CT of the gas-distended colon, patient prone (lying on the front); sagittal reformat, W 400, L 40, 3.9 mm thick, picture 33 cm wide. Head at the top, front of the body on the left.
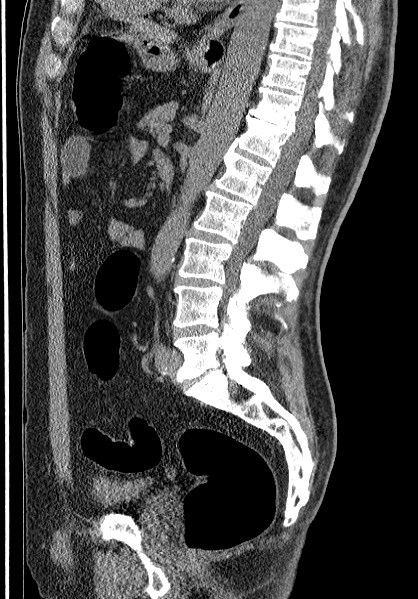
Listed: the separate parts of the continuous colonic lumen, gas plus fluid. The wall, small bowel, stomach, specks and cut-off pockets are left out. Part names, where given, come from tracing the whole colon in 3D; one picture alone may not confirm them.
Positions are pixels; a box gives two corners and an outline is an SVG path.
The plane lies in the midline. Colon lumen: 5 pieces.
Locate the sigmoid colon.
Outline M137 421L142 422L143 427L152 429L159 441V459L152 465L130 471L108 468L85 453L82 441L88 430H94L112 443H123L129 448L133 447L136 441L132 425Z, 2.1 cm wide, filled with gas; x1=85 y1=322 x2=118 y2=374, 2.6 cm wide, gas-filled, no fluid; x1=96 y1=252 x2=136 y2=308, 3.0 cm wide, gas-filled, no fluid.
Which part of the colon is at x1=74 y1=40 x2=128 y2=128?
Transverse colon near the left colic (splenic) flexure, 3.3 cm wide, gas-filled, no fluid.
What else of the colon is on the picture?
Rectum near the sigmoid colon, x1=179 y1=431 x2=273 y2=548, 5.6 cm wide, a trace of fluid.